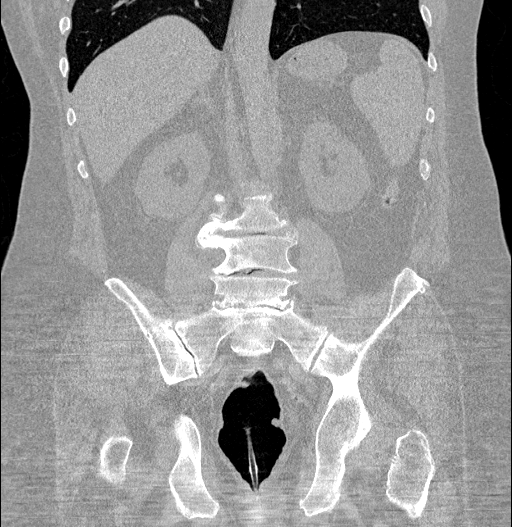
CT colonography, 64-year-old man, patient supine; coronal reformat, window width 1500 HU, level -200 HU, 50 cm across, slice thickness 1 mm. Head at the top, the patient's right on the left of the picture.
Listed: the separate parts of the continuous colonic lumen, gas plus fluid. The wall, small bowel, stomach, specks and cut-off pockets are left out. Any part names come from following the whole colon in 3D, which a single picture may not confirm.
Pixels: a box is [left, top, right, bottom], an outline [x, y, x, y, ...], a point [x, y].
One piece of colon lumen.
1. Colonic loop, near the midline: outline [260, 373, 271, 385, 279, 407, 278, 418, 273, 417, 270, 424, 282, 430, 285, 441, 269, 474, 259, 483, 258, 472, 265, 470, 257, 465, 250, 435, 252, 427, 247, 424, 242, 428, 246, 435, 251, 487, 218, 440, 224, 425, 222, 410, 226, 400, 237, 388, 246, 388, 251, 383, 256, 386, 253, 376]; 4.0 cm wide; gas-filled; some tagged residue lies along the wall.